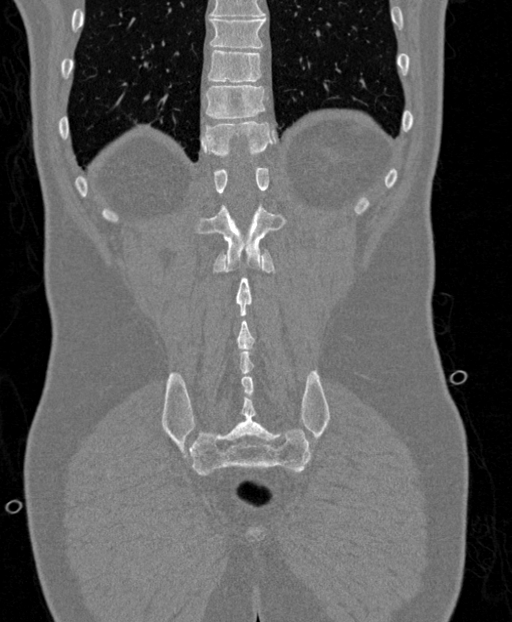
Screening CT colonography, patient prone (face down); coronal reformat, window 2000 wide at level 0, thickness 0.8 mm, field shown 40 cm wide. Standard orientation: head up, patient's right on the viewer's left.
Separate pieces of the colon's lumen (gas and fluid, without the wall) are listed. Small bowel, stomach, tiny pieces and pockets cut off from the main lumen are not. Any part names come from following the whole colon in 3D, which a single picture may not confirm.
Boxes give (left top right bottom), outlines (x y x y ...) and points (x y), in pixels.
One piece of colon lumen.
1. Rectum, near the midline: outline (245 483 252 484 256 486 258 489 263 488 267 491 268 499 263 503 257 504 256 502 253 502 241 496 238 491 239 488); 1.2 cm wide; gas-filled, no fluid.